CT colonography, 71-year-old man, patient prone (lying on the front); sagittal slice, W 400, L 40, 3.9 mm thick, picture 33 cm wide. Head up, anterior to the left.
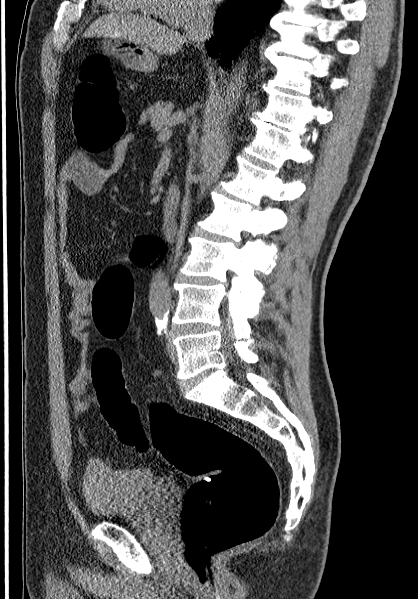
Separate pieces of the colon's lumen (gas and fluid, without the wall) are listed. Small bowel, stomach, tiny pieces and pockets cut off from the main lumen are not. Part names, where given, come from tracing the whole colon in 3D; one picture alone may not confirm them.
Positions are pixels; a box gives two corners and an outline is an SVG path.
The plane lies 1 cm right of the midline. 6 separate pieces of colon lumen.
| Part | Place | Width | Content |
| --- | --- | --- | --- |
| transverse colon | x1=73 y1=84 x2=124 y2=150 | 3.6 cm | filled with gas |
| transverse colon near the left colic (splenic) flexure | x1=81 y1=57 x2=112 y2=83 | 1.6 cm | filled with gas |
| sigmoid colon | x1=93 y1=267 x2=132 y2=336 | 3.0 cm | no fluid |
| sigmoid colon | outline M103 352H109L117 358L122 386L135 409L145 442L142 446L123 441L117 429L111 425L101 410L93 369L96 357Z | 2.3 cm | no fluid |
| stretch from the rectum to the sigmoid colon | outline M159 405L179 416L210 424L252 447L276 482L277 508L269 527L258 536L212 553L213 499L209 477L214 479L225 469L216 467L192 474L171 462L155 443L152 412Z | 5.1 cm | gas only |
| rectum | outline M204 481L205 493L202 495V504L205 507L202 533L204 535L203 544L200 548L204 564L202 567L203 579L189 560L188 547L181 542V533L177 525L178 514L181 509L180 499L185 495L188 497L193 486Z | 2.1 cm | a trace of fluid |